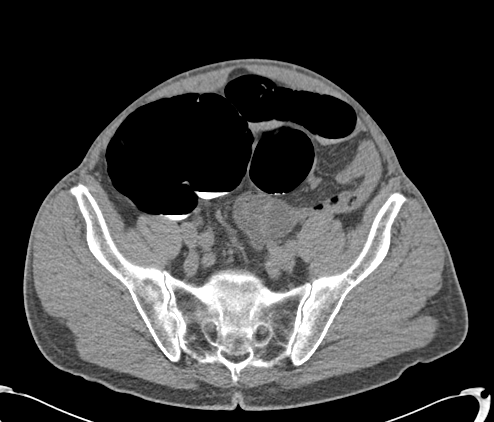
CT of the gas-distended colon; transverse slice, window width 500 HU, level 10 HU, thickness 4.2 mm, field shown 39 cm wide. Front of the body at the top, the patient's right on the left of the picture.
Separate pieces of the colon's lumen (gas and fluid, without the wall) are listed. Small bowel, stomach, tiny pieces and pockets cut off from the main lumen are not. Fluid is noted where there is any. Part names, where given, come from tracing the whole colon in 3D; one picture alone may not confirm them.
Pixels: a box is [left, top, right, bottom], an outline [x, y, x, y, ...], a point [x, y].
Position: supine (lying on the back), as the fluid layers on the back side.
Height: about 8 cm below the top of the iliac crests. Colon lumen: 2 pieces.
1. Loop of colon, on the patient's right: [107, 94, 251, 219]; 6.5 cm wide; under 5% fluid, contrast-tagged, about 850 HU, up to 5 mm deep, fluid at [198, 191, 225, 197] and [162, 212, 188, 219].
2. Loop of colon, on the patient's left: [250, 131, 313, 192]; 4.1 cm wide.
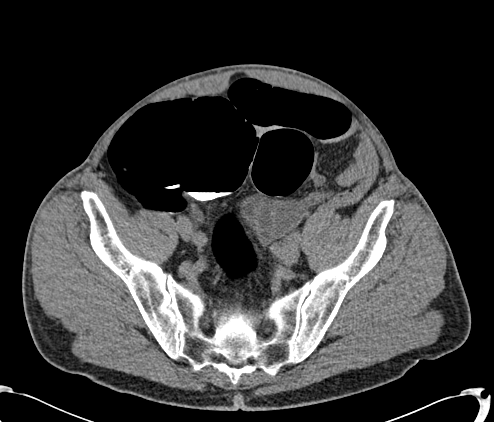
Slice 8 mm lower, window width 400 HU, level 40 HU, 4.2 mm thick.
The open lumen of the colon shows in 3 places.
1. Loop of colon, on the patient's right: [109, 98, 257, 210]; 6.9 cm wide; a little fluid, tagged bright, near 860 HU, up to 7 mm deep, fluid at [188, 191, 230, 199].
2. Loop of colon, near the midline: [216, 222, 252, 270]; 2.3 cm wide.
3. Loop of colon, on the patient's left: [253, 130, 312, 194]; 4.3 cm wide.
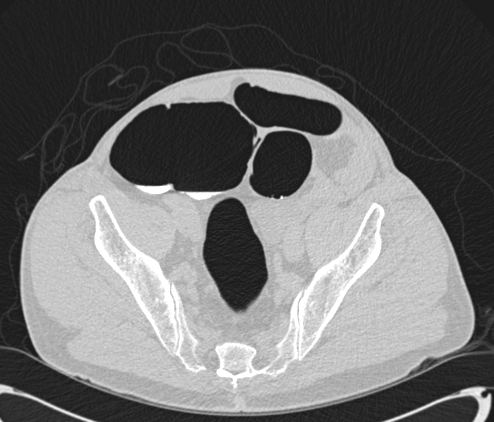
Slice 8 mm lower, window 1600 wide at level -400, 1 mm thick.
3 separate pieces of colon lumen.
1. Loop of colon, on the patient's right: [110, 102, 255, 198]; 7.2 cm wide; 5% of it is fluid, tagged bright, near 920 HU, up to 8 mm deep, fluid at [137, 183, 170, 192] and [184, 191, 219, 198].
2. Loop of colon, near the midline: [204, 198, 266, 309]; 4.5 cm wide.
3. Loop of colon, on the patient's left: [250, 131, 311, 197]; 4.2 cm wide.